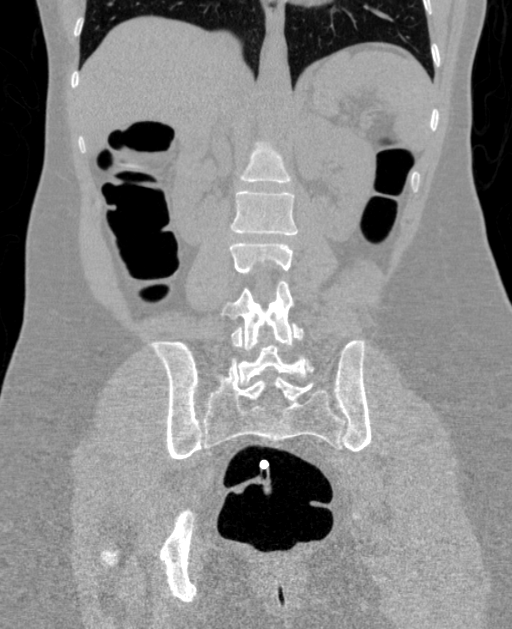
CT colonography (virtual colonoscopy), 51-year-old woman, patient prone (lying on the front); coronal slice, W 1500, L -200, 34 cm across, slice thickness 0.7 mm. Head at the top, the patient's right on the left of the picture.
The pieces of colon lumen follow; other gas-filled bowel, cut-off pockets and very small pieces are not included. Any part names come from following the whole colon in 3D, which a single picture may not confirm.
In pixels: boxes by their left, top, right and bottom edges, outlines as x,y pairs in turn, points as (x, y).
7 separate pieces of colon lumen.
1. Hepatic flexure, on the patient's right: (l=98, t=151, r=110, b=168); 0.9 cm wide; gas only.
2. Ascending colon, on the patient's right: (l=102, t=173, r=177, b=278); 3.4 cm wide; gas only.
3. Hepatic flexure, on the patient's right: (l=109, t=122, r=173, b=150); 2.0 cm wide; gas-filled, no fluid.
4. Ascending colon, on the patient's right: (l=142, t=285, r=166, b=300); 0.9 cm wide; no fluid.
5. Rectum, near the midline: (l=218, t=447, r=331, b=550); 3.7 cm wide; gas-filled; some tagged residue lies along the wall.
6. Descending colon, on the patient's left: (l=361, t=196, r=396, b=241); 2.0 cm wide; gas-filled, no fluid.
7. Descending colon, on the patient's left: (l=375, t=150, r=412, b=194); 2.1 cm wide; gas only.